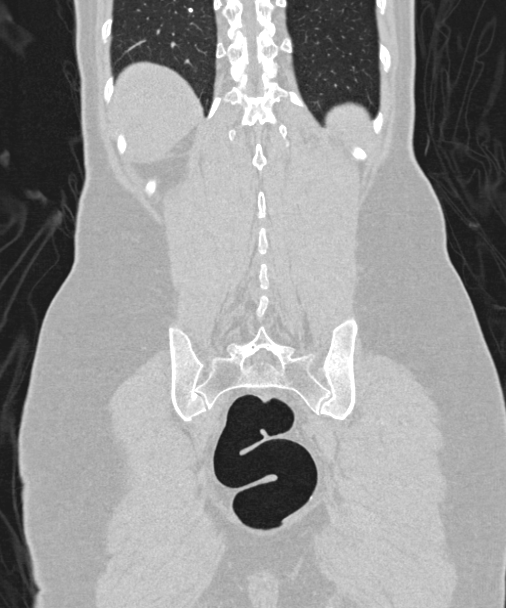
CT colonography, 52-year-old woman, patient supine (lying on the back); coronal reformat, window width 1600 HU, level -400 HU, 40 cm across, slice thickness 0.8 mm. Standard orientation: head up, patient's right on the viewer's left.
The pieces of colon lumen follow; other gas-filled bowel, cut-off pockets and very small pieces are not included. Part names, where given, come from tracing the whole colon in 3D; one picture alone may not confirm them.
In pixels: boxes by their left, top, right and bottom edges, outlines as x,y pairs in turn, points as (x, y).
The open lumen of the colon shows in one place.
Stretch from the rectum to the sigmoid colon, near the midline, at outline (246,395,257,397,262,403,271,399,284,403,293,420,287,430,276,434,270,435,260,428,262,438,241,448,238,454,244,455,266,441,287,440,308,452,316,471,308,499,278,525,267,528,243,522,233,504,239,492,274,482,278,476,269,473,239,486,229,486,218,479,214,467,215,450,229,409): 3.4 cm wide, gas-filled, no fluid.